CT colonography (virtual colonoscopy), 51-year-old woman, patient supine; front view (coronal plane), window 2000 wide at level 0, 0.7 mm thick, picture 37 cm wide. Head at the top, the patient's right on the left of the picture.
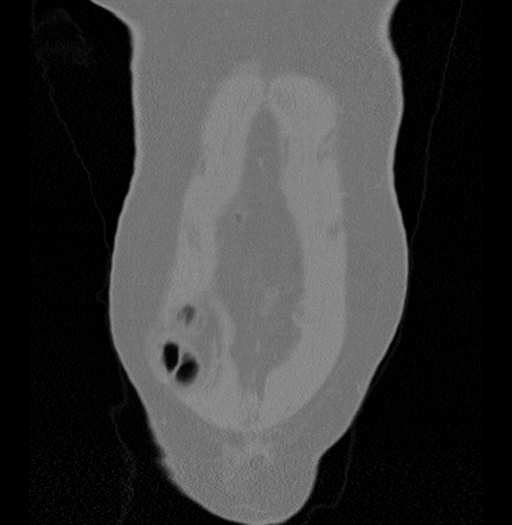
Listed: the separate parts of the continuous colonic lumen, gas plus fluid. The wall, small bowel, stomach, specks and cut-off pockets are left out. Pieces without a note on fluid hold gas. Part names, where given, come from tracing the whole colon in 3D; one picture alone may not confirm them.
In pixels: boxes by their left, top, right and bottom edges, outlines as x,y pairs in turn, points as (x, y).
Colon lumen: 2 pieces.
1. Cecum, on the patient's right: (l=165, t=345, r=176, b=368); 0.8 cm wide.
2. Cecum, on the patient's right: (l=178, t=362, r=193, b=377); 0.8 cm wide.